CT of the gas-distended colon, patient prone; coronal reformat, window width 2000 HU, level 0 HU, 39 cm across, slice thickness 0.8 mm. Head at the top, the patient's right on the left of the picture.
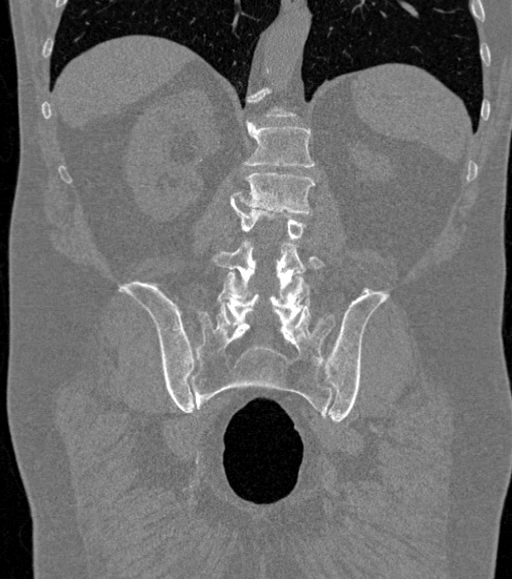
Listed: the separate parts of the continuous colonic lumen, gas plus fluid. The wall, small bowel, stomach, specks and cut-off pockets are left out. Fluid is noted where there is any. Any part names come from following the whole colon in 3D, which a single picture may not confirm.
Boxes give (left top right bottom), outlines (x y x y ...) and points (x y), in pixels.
The open lumen of the colon shows in one place.
1. Colon, near the midline: (223 398 302 502); 5.8 cm wide.